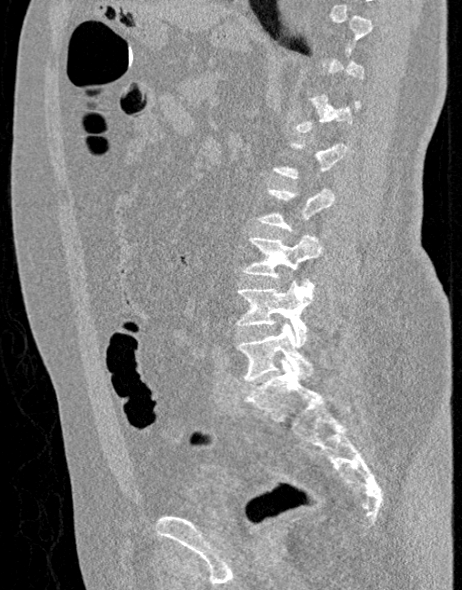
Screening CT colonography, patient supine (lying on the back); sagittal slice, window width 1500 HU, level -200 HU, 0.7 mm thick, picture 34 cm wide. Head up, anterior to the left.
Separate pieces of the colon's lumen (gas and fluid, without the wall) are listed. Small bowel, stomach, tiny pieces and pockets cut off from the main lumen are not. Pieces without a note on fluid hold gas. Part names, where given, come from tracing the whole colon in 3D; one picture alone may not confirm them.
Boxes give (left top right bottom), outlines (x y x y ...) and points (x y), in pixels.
The plane lies 3 cm left of the midline. 5 separate pieces of colon lumen.
Transverse colon at (67 22 132 85): 4.1 cm wide, under 5% fluid, contrast-tagged, about 860 HU, up to 4 mm deep, fluid at (128 46 132 63). Transverse colon at (84 114 105 133): 1.3 cm wide. Transverse colon at (87 137 107 153): 1.1 cm wide. Sigmoid colon at outline (115 333 125 334 127 337 128 335 135 340 134 370 139 375 138 379 149 389 149 398 155 402 151 412 154 414 153 421 142 427 135 426 128 419 124 406 130 397 117 393 112 382 114 373 107 365 107 351): 2.0 cm wide. Rectum at outline (281 484 287 484 298 492 302 492 306 499 305 502 280 510 276 515 265 516 259 521 250 519 247 515 246 508 251 500 271 493): 1.7 cm wide.